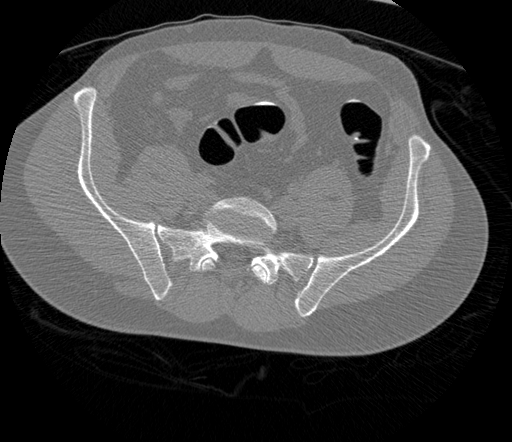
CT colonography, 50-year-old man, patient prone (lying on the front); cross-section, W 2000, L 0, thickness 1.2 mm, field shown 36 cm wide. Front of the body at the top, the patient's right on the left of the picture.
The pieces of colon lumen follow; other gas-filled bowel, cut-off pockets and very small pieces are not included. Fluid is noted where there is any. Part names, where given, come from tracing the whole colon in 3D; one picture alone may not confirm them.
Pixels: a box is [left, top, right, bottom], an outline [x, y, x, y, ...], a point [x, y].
Level: about 5 cm below the iliac crests. 4 separate pieces of colon lumen.
1. Sigmoid colon, near the midline: [199, 129, 233, 164]; 1.9 cm wide.
2. Sigmoid colon, near the midline: [218, 119, 240, 144]; 0.7 cm wide.
3. Sigmoid colon, near the midline: [235, 101, 284, 141]; 2.0 cm wide; about 10% fluid, tagged (770 HU), up to 4 mm deep, fluid at [249, 101, 275, 106].
4. Sigmoid colon near the descending colon, on the patient's left: outline [350, 99, 358, 100, 359, 103, 373, 111, 380, 119, 379, 135, 371, 158, 371, 170, 364, 173, 360, 170, 358, 160, 367, 160, 370, 157, 359, 154, 354, 145, 369, 143, 372, 140, 359, 137, 362, 134, 358, 130, 354, 130, 349, 134, 346, 132, 341, 112]; 1.9 cm wide.